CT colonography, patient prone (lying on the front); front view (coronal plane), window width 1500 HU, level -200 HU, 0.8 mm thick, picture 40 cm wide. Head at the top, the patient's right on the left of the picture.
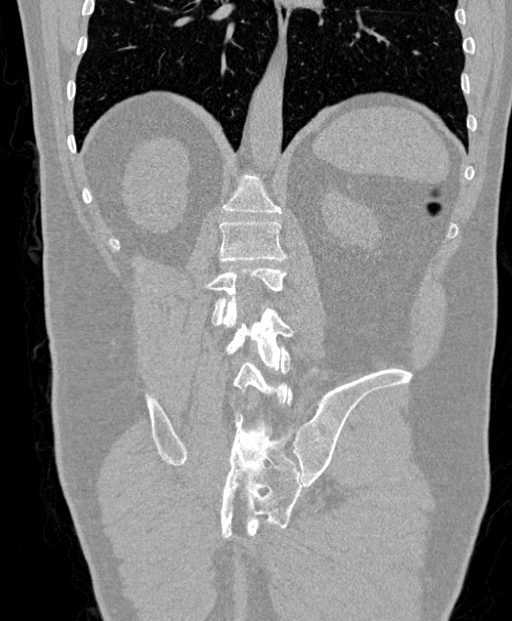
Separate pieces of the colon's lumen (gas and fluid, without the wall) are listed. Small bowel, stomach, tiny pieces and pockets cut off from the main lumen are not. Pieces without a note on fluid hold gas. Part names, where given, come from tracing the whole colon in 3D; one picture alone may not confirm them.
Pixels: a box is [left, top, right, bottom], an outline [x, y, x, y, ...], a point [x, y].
The open lumen of the colon shows in one place.
Descending colon, on the patient's left, at [428, 204, 439, 213]: 0.7 cm wide.